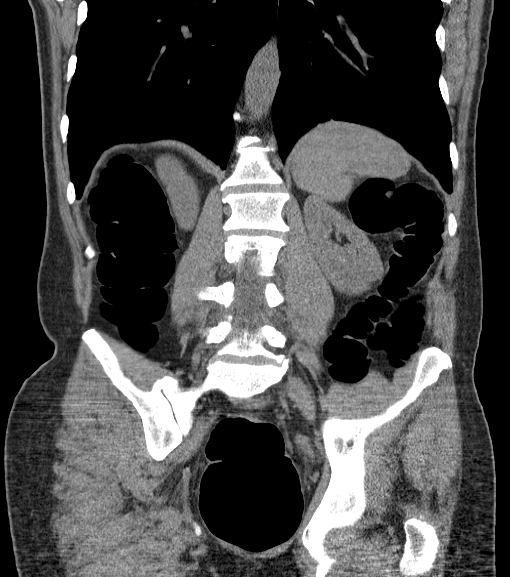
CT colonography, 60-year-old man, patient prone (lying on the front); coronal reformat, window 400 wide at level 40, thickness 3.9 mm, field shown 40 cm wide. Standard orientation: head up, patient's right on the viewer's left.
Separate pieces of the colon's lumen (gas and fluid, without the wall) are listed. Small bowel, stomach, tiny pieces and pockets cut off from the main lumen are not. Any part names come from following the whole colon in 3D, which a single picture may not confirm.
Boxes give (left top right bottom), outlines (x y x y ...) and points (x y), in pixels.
The open lumen of the colon shows in 6 places.
1. Stretch from the right colic (hepatic) flexure to the upper cecum or lowest ascending colon, on the patient's right: (89 164 176 344); 4.3 cm wide; filled with gas.
2. Rectum, near the midline: (200 419 302 549); 7.3 cm wide; gas-filled, no fluid.
3. Descending colon near the sigmoid colon, on the patient's left: outline (362 305 375 318 359 313 369 322 370 328 364 329 362 336 354 336 345 331 338 335 344 340 355 341 364 347 366 353 360 361 366 366 365 371 356 380 337 378 330 372 334 361 325 353 327 342 338 332 343 322); 2.3 cm wide; filled with gas.
4. Descending colon, on the patient's left: outline (371 181 388 182 391 187 381 193 388 209 396 194 412 184 434 195 441 205 439 248 430 253 432 260 424 272 410 285 401 281 405 292 390 293 392 298 381 290 386 289 393 257 404 257 395 245 399 242 407 245 405 238 418 236 416 232 405 231 418 221 413 219 375 231 362 228 354 220 350 202); 2.8 cm wide; gas only.
5. Descending colon, on the patient's left: (367 297 389 315); 1.2 cm wide; gas only.
6. Transverse colon, on the patient's left: outline (411 306 416 307 419 314 417 317 421 320 420 329 416 331 417 338 410 342 415 346 413 350 402 357 392 353 389 344 386 342 374 344 378 340 376 335 379 334 378 328 385 327 392 329 397 316); 1.9 cm wide; gas only.